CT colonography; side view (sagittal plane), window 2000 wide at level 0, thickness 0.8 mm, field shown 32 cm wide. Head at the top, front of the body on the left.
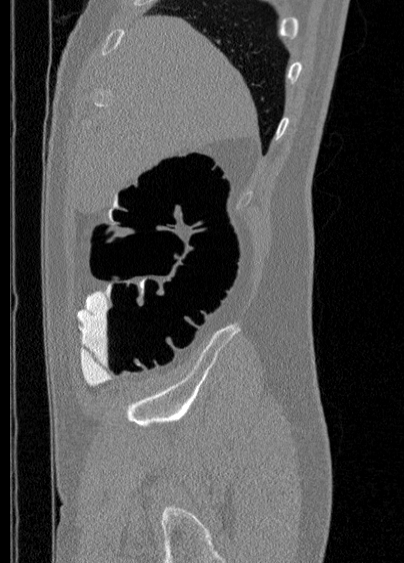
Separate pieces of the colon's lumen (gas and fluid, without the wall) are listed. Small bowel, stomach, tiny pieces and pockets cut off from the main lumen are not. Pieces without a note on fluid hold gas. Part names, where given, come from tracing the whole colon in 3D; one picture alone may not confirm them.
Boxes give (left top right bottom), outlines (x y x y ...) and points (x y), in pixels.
The fluid lies against the anterior wall of the bowel, so the patient is prone (lying on the front).
The plane lies 13 cm right of the midline. One piece of colon lumen.
Stretch from the transverse colon to the ascending colon at outline (194 153 210 158 210 169 218 167 228 184 224 207 238 249 231 285 213 310 199 310 200 325 183 315 195 329 188 344 180 347 169 335 164 338 171 359 161 364 153 358 148 368 134 356 140 370 83 374 77 312 87 297 110 284 132 284 141 307 148 279 163 296 164 284 195 248 191 236 208 228 194 228 202 219 187 224 175 204 174 224 154 227 183 244 180 255 173 253 170 270 105 279 90 265 95 227 104 224 104 233 112 232 105 244 134 234 114 219 113 211 129 211 113 206 115 194 136 188 136 178 162 161): 5.2 cm wide, about 10% fluid, tagged (720 HU), up to 30 mm deep, fluid at (113 193 121 207) and (77 284 114 374).